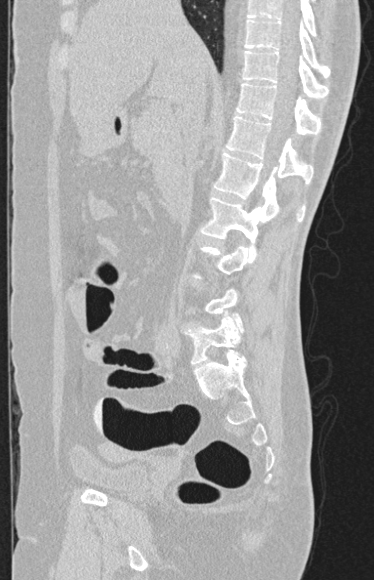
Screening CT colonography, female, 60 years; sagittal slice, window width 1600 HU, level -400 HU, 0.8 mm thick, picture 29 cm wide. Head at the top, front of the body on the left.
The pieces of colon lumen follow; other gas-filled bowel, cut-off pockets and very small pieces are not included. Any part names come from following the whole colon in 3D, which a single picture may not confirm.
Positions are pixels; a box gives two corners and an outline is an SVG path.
The fluid lies against the front wall of the bowel, so the patient is prone (lying on the front).
The plane lies 2 cm right of the midline. Colon lumen: 5 pieces.
Transverse colon at outline M87 283L95 287L106 288L113 296L112 301L108 302L109 315L101 325L90 331L86 323L84 324L74 316L68 300L71 292L86 289L88 287Z: 2.8 cm wide, fluid fills about 35%, not tagged, about 40 HU, up to 15 mm deep, fluid at x1=68 y1=290 x2=86 y2=323. Sigmoid colon at x1=94 y1=399 x2=199 y2=450: 2.9 cm wide, 5% of it is fluid, tagged (290 HU), up to 8 mm deep, fluid at x1=94 y1=401 x2=103 y2=430. Transverse colon at x1=98 y1=263 x2=117 y2=283: 1.3 cm wide, gas only. Rectum at x1=179 y1=483 x2=218 y2=502: 1.5 cm wide, no fluid. Upper rectum or lowest sigmoid colon at x1=195 y1=442 x2=249 y2=487: 3.1 cm wide, no fluid.